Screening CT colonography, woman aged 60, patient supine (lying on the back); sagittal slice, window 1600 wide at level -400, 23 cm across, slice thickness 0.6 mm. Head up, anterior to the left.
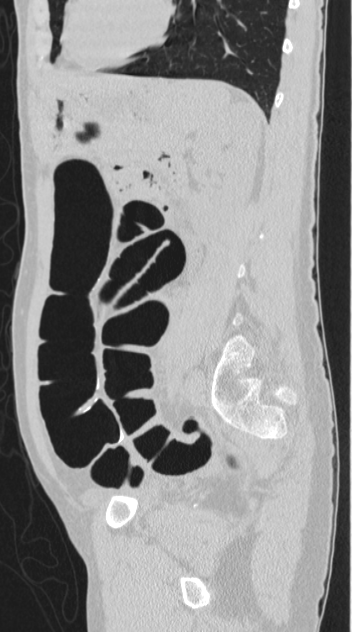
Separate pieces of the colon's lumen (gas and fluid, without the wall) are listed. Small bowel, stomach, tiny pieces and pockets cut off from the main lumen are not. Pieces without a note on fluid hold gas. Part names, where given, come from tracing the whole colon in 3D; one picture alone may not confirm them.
Boxes give (left top right bottom), outlines (x y x y ...) and points (x y), in pixels.
The plane lies 4 cm left of the midline. Colon lumen: 5 pieces.
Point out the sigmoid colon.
(102 301 168 346), 2.5 cm wide; outline (105 349 145 354 149 359 148 371 152 376 150 387 130 389 122 396 126 399 151 400 155 411 130 433 120 420 114 405 116 400 105 389), 2.5 cm wide; outline (157 426 169 432 161 451 173 439 191 446 203 433 210 442 209 457 201 466 184 473 166 474 156 471 153 463 161 451 148 459 137 450 134 439), 2.1 cm wide; (183 420 196 432), 0.8 cm wide.
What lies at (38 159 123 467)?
Transverse colon, 3.7 cm wide, gas-filled; some tagged residue lies along the wall.